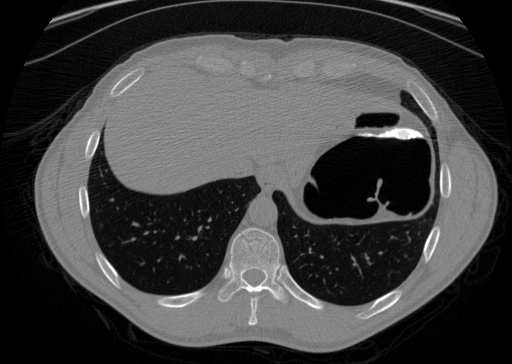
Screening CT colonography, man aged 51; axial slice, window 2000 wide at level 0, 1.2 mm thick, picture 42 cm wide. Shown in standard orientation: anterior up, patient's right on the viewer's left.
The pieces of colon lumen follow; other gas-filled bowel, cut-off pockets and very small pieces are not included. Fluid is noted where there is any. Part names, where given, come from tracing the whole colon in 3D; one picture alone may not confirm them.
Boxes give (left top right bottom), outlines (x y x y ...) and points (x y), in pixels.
The fluid lies against the anterior wall of the bowel, so the patient is prone (lying on the front).
The slice lies about 20 cm above the iliac crests. Colon lumen: one piece.
1. Descending colon running into the splenic flexure, on the patient's left: (304 128 430 218); 4.9 cm wide; 5% of it is fluid, tagged (940 HU), up to 11 mm deep, fluid at (358 128 422 140).
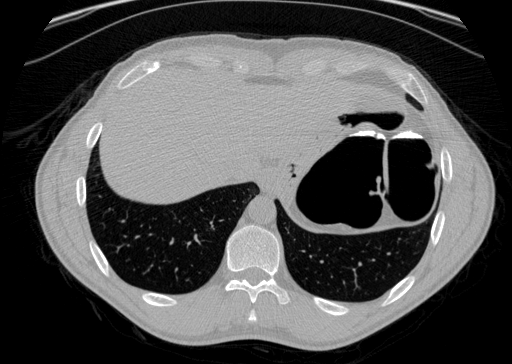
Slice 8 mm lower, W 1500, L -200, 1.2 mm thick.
Colon lumen: 2 pieces.
1. Descending colon running into the splenic flexure, on the patient's left: (296 130 384 227); 5.2 cm wide; a little fluid, tagged bright, near 780 HU, up to 9 mm deep, fluid at (351 130 384 140).
2. Splenic flexure, on the patient's left: (385 132 434 220); 3.6 cm wide; about 5% fluid, contrast-tagged, about 950 HU, up to 7 mm deep, fluid at (393 132 422 140).
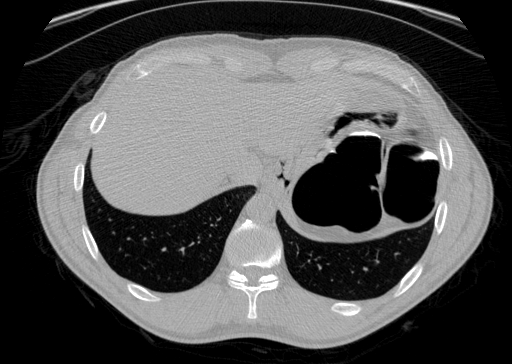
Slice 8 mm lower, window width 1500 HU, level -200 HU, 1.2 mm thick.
2 separate pieces of colon lumen.
1. Descending colon running into the splenic flexure, on the patient's left: (292 131 380 231); 5.3 cm wide; a little fluid, tagged (660 HU), up to 6 mm deep, fluid at (349 131 377 137).
2. Splenic flexure, on the patient's left: (383 145 438 222); 4.0 cm wide; fluid fills about 5%, contrast-tagged, about 1160 HU, up to 8 mm deep, fluid at (420 152 437 161).